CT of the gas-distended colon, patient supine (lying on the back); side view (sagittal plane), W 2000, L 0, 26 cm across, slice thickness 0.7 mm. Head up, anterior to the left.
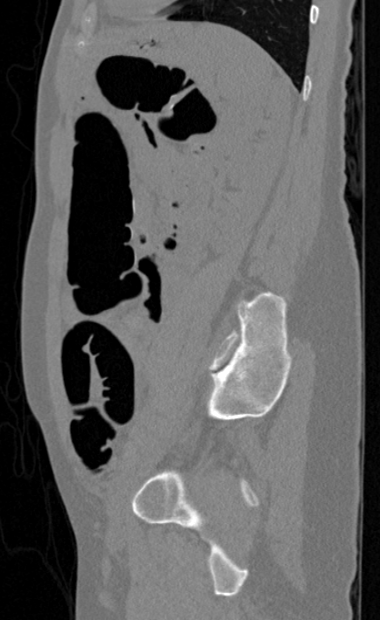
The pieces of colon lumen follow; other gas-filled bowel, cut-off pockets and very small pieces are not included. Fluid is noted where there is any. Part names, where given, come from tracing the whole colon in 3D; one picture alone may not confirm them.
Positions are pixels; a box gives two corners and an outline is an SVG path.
The plane lies 6 cm left of the midline. 4 separate pieces of colon lumen.
| Part | Place | Width | Content |
| --- | --- | --- | --- |
| transverse colon | x1=68 y1=113 x2=141 y2=314 | 4.1 cm | gas, with bright residue at its wall |
| sigmoid colon | x1=71 y1=408 x2=114 y2=468 | 2.3 cm | gas |
| descending colon running into the left colic (splenic) flexure | x1=97 y1=56 x2=192 y2=111 | 3.3 cm | gas |
| descending colon | outline M194 89H197L213 112L215 116L213 127L208 131L193 132L183 139L166 135L160 129V122L163 119L171 118L174 115V106Z | 2.5 cm | gas |